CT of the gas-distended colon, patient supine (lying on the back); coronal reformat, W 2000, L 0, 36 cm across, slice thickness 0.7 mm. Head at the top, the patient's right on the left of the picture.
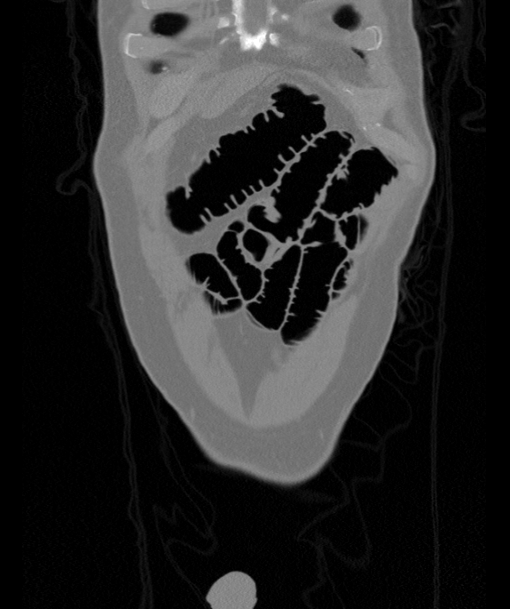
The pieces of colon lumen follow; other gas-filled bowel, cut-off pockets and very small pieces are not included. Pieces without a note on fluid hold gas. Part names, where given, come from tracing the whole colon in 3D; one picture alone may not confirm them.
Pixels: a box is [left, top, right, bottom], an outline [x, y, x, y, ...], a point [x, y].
One piece of colon lumen.
1. Transverse colon, across the midline: outline [283, 87, 317, 99, 310, 102, 323, 107, 323, 129, 311, 132, 310, 139, 302, 133, 305, 144, 299, 150, 287, 147, 291, 158, 277, 154, 284, 164, 272, 169, 277, 175, 269, 185, 260, 178, 258, 190, 248, 185, 249, 195, 241, 188, 241, 203, 231, 193, 235, 207, 224, 202, 227, 211, 219, 215, 204, 206, 209, 219, 199, 213, 203, 224, 196, 229, 175, 226, 168, 196, 183, 188, 190, 197, 192, 177, 211, 163, 211, 150, 221, 155, 221, 137, 247, 134, 248, 126, 254, 131, 255, 116, 261, 113, 267, 123, 268, 110, 282, 118, 272, 95]; 3.5 cm wide.